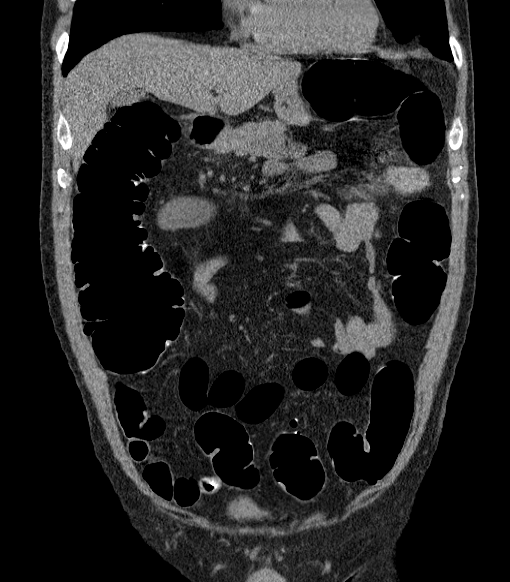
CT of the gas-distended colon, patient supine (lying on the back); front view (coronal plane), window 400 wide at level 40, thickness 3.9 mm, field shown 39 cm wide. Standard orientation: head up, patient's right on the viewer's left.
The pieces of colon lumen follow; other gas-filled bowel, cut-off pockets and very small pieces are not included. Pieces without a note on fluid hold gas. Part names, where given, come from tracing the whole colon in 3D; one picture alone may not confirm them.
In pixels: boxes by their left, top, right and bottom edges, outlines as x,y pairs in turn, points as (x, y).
7 separate pieces of colon lumen.
1. Stretch from the ascending colon to the cecum, on the patient's right: outline (139,104,155,106,177,134,172,140,163,132,169,144,163,157,146,147,159,161,156,173,134,171,137,178,128,179,134,188,147,189,143,200,132,198,143,207,130,218,145,233,136,244,140,252,151,248,161,264,151,275,167,274,181,288,182,302,170,308,183,313,176,335,164,339,151,365,116,371,96,352,96,329,85,332,87,325,111,317,82,313,80,293,92,283,76,282,81,261,73,260,74,205,84,193,78,183,81,167,92,166,85,155,90,147,101,151,93,143,96,136,110,134,107,123,124,129,113,118,125,108,141,114); 4.9 cm wide; gas, with bright residue at its wall.
2. Sigmoid colon, near the midline: outline (208,413,227,417,242,427,247,436,246,445,250,446,251,458,242,465,240,471,251,467,256,473,255,481,250,486,224,480,217,472,213,460,222,447,217,445,206,451,198,440,196,425); 2.5 cm wide.
3. Sigmoid colon, on the patient's left: (l=272, t=435, r=323, b=496); 2.7 cm wide.
4. Left colic (splenic) flexure running into the transverse colon, on the patient's left: (l=304, t=61, r=413, b=119); 3.6 cm wide.
5. Sigmoid colon near the descending colon, on the patient's left: outline (395,363,409,372,412,389,411,414,401,446,391,465,373,483,366,477,345,479,336,469,337,461,329,448,330,437,338,426,347,425,353,430,349,432,351,437,360,436,361,451,372,453,367,435,374,382,384,368); 3.1 cm wide.
6. Descending colon, on the patient's left: (l=388, t=202, r=449, b=322); 3.4 cm wide.
7. Descending colon running into the left colic (splenic) flexure, on the patient's left: (l=399, t=93, r=443, b=161); 3.1 cm wide.